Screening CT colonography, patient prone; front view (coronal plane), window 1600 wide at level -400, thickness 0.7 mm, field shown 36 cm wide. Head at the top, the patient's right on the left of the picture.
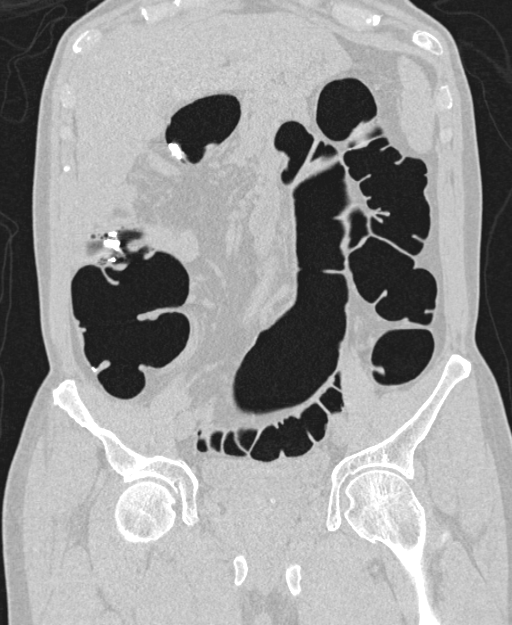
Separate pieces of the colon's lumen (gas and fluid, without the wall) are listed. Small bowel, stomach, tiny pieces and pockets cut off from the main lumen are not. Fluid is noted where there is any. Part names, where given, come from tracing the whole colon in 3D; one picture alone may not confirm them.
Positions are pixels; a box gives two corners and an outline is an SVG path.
The open lumen of the colon shows in 13 places.
Cecum near the ascending colon, on the patient's right, at x1=72 y1=231 x2=188 y2=397: 3.8 cm wide, a trace of fluid. Transverse colon, on the patient's right, at outline M218 94L232 96L238 101L239 117L234 128L221 141L208 142L196 162L190 161L183 150L180 157L171 153L167 147L166 131L172 117L196 100Z: 3.2 cm wide, about 5% fluid, contrast-tagged, about 1460 HU, fluid at x1=167 y1=141 x2=182 y2=157. Sigmoid colon near the rectum, on the patient's left, at outline M338 163L344 171L345 204L332 219L341 224L343 231L338 245L343 268L321 270L341 274L346 286L345 327L337 345L335 368L301 402L267 411L242 409L235 399L234 386L245 356L261 332L273 326L297 301L301 268L294 192L301 183Z: 5.4 cm wide. Transverse colon, near the midline, at x1=240 y1=430 x2=256 y2=449: 0.9 cm wide. Transverse colon, on the patient's left, at outline M313 404L319 406L326 414L327 420L323 425L324 433L319 440H316L309 430H305L311 442L309 449L296 456H286L280 449L278 456L270 460L251 456L253 447L263 430L270 426L278 429V423L283 425L284 420L290 417L300 419L302 413Z: 2.1 cm wide. Sigmoid colon, on the patient's left, at outline M287 122H296L303 126L311 135L312 142L303 162L292 179L284 182L282 173L288 170L290 157L284 150L276 147L275 138L281 126Z: 2.1 cm wide. Sigmoid colon, on the patient's left, at x1=312 y1=142 x2=335 y2=158: 0.7 cm wide. Left colic (splenic) flexure, on the patient's left, at x1=317 y1=79 x2=375 y2=140: 3.4 cm wide. Transverse colon, on the patient's left, at x1=320 y1=388 x2=342 y2=411: 1.3 cm wide. Transverse colon near the left colic (splenic) flexure, on the patient's left, at outline M380 138L387 141L380 151L391 147L399 154L395 165L408 157L419 159L426 168L422 195L428 206L429 226L424 238L410 236L422 244L415 254L375 234L372 217L382 224L384 220L377 215L391 213L367 203L372 197L363 194L360 183L372 174L356 180L344 161L347 151L365 148Z: 3.4 cm wide. Sigmoid colon, on the patient's left, at x1=349 y1=212 x2=367 y2=246: 1.0 cm wide. Sigmoid colon, on the patient's left, at outline M370 237L386 242L409 257L413 270L422 269L431 274L436 289L434 306L423 311L431 314L429 322L412 321L406 315L395 320L382 317L376 305L387 296L386 288L372 302L360 294L349 256Z: 3.4 cm wide. Junction of the sigmoid and descending colon, on the patient's left, at x1=372 y1=329 x2=433 y2=384: 3.4 cm wide.